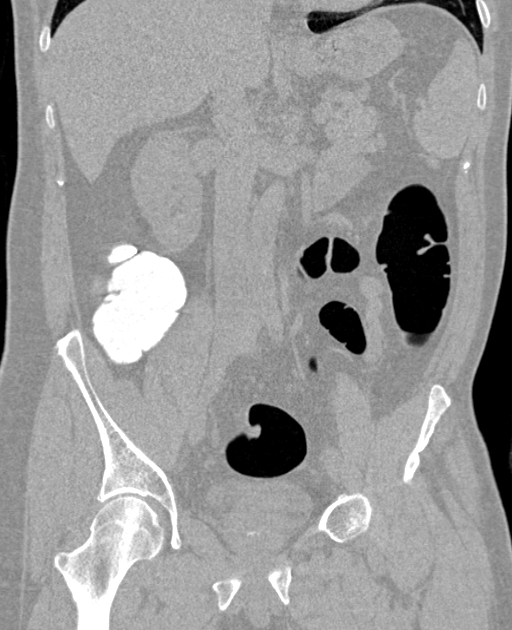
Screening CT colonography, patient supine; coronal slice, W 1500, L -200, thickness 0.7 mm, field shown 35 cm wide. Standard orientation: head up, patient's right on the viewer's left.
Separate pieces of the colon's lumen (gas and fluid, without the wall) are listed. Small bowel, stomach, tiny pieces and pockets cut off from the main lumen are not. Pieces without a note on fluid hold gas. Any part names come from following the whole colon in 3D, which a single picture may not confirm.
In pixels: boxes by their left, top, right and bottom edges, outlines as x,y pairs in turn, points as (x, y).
3 separate pieces of colon lumen.
1. Cecum, on the patient's right: (l=93, t=247, r=186, b=362); 4.3 cm wide; filled with fluid, contrast-tagged, about 640 HU.
2. Sigmoid colon near the rectum, near the midline: (l=226, t=405, r=305, b=476); 3.2 cm wide.
3. Descending colon, on the patient's left: (l=377, t=186, r=449, b=334); 3.6 cm wide.